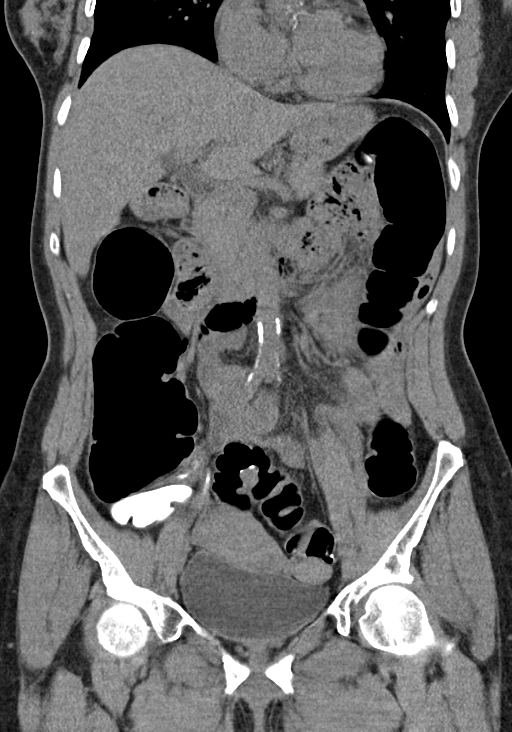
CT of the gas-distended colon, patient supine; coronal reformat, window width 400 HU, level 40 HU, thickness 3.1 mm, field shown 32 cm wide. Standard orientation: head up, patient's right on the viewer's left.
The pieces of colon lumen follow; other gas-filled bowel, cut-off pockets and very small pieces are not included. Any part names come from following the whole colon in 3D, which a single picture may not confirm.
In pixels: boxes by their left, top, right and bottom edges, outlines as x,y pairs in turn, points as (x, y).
Colon lumen: 11 pieces.
Stretch from the ascending colon to the cecum, on the patient's right, at (l=91, t=319, r=196, b=499): 5.2 cm wide, no fluid. Ascending colon near the hepatic flexure, on the patient's right, at (l=95, t=229, r=172, b=318): 4.6 cm wide, filled with gas. Cecum, on the patient's right, at outline (173,485,187,486,190,489,189,493,179,501,172,499,168,503,168,507,172,510,160,519,158,517,148,524,138,526,131,519,120,522,114,517,113,508,122,500): 1.9 cm wide, fluid-filled, almost no gas, contrast-tagged, about 950 HU. Sigmoid colon, near the midline, at outline (232,444,242,445,250,452,254,452,256,449,259,450,266,462,266,469,261,474,261,467,255,462,242,466,237,471,236,475,240,483,232,490,231,497,243,497,243,503,234,502,229,496,224,496,214,489,214,485,218,481,216,475,221,475,223,472,217,465,217,461,220,457,226,455,226,448): 1.4 cm wide, filled with gas. Sigmoid colon, near the midline, at (l=254, t=475, r=276, b=496): 0.8 cm wide, gas-filled, no fluid. Sigmoid colon, near the midline, at outline (290,485,292,486,290,492,295,497,297,497,299,501,285,503,272,515,267,515,264,511,263,505,265,503,270,502,271,500,280,497,287,486): 0.8 cm wide, filled with gas. Sigmoid colon, near the midline, at (l=276, t=511, r=300, b=528): 0.6 cm wide, filled with gas. Sigmoid colon, on the patient's left, at (l=307, t=529, r=331, b=553): 0.9 cm wide, gas-filled, no fluid. Descending colon, on the patient's left, at (l=362, t=331, r=382, b=350): 1.0 cm wide, no fluid. Descending colon running into the left colic (splenic) flexure, on the patient's left, at outline (388,120,401,120,430,143,442,186,443,227,422,272,404,275,415,280,415,284,409,297,394,308,395,318,390,323,377,324,363,318,363,308,374,302,368,286,371,276,376,271,392,273,376,265,374,256,384,230,396,224,386,217,380,200,376,183,379,155,369,150,365,142,374,129): 4.0 cm wide, filled with gas. Sigmoid-descending junction, on the patient's left, at (l=366, t=425, r=414, b=493): 2.4 cm wide, gas-filled, no fluid.